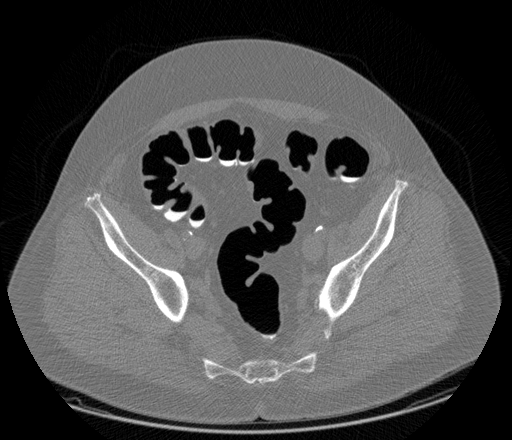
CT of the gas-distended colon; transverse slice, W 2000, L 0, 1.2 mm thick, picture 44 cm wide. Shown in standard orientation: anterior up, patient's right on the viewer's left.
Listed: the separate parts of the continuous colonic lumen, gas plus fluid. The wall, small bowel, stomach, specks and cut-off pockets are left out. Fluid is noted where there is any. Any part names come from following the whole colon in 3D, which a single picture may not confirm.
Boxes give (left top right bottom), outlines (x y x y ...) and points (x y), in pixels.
The fluid lies against the posterior wall of the bowel, so the patient is supine (lying on the back).
Height: about 10 cm below the iliac crests. 7 separate pieces of colon lumen.
1. Colon, on the patient's right: outline (170 132 174 132 180 139 188 160 185 163 178 163 170 156 163 156 163 160 175 170 175 174 171 177 173 181 166 189 171 191 181 185 179 192 182 194 187 192 191 197 185 209 186 213 175 221 170 220 170 210 177 202 177 198 166 199 163 202 164 211 156 209 152 202 153 190 146 187 145 182 158 177 143 172 143 158 151 150 149 146 151 142); 1.9 cm wide; 10% of it is fluid, tagged bright, near 1000 HU, up to 10 mm deep, fluid at (153 203 164 211) and (170 210 186 221).
2. Colon, on the patient's right: (188 127 210 157); 1.4 cm wide; gas, with bright residue at its wall.
3. Colon, on the patient's right: (189 206 203 227); 1.1 cm wide; fluid fills about 45%, tagged (940 HU), up to 9 mm deep, fluid at (189 218 203 227).
4. Colon, near the midline: (210 120 254 160); 2.2 cm wide; gas, with bright residue at its wall.
5. Colon, across the midline: outline (267 159 276 162 277 169 291 181 287 190 297 189 304 198 301 218 291 222 294 233 290 241 273 251 264 249 260 256 244 256 258 265 244 280 246 287 260 274 271 276 277 285 279 324 272 339 263 338 244 319 238 304 225 292 218 268 220 249 230 233 248 227 255 234 255 222 262 223 269 232 274 229 262 214 263 206 273 200 270 196 256 200 255 184 248 176 260 161); 3.3 cm wide; a little fluid, tagged (390 HU), up to 7 mm deep, fluid at (260 332 275 339).
6. Colon, on the patient's left: outline (294 131 313 138 316 143 315 152 309 152 306 155 306 160 309 164 307 170 304 170 301 164 294 166 289 157 291 148 287 144 287 140 289 135); 1.9 cm wide.
7. Colon, on the patient's left: (326 137 368 182); 2.3 cm wide; about 10% fluid, tagged bright, near 930 HU, up to 8 mm deep, fluid at (336 174 360 182).